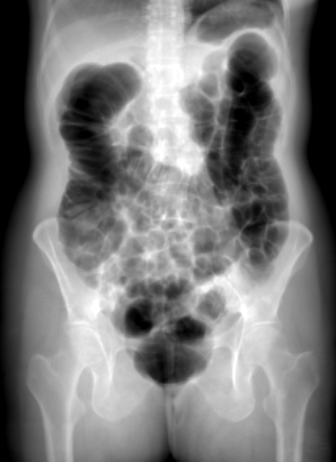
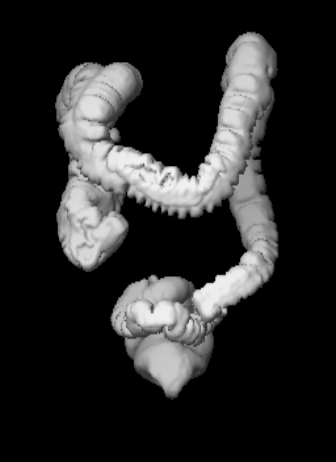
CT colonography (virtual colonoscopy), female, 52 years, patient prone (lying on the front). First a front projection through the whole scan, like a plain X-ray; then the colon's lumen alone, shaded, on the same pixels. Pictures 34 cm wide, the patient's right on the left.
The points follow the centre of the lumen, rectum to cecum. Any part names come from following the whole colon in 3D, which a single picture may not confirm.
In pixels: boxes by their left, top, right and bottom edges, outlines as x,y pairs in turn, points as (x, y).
Rectum: (170, 389) -> (182, 364) -> (184, 354) -> (191, 340).
Rectosigmoid region: (191, 340) -> (158, 342) -> (139, 326).
Sigmoid colon: (139, 326) -> (171, 312) -> (177, 292) -> (145, 300) -> (129, 324) -> (136, 318) -> (161, 317) -> (184, 329) -> (194, 326) -> (216, 304) -> (210, 311) -> (215, 298) -> (247, 274) -> (254, 271).
Junction of the sigmoid and descending colon: (254, 271) -> (262, 253) -> (258, 231) -> (253, 216).
Descending colon: (253, 216) -> (241, 180) -> (241, 142) -> (251, 103) -> (242, 75) -> (248, 66).
Splenic flexure: (248, 66) -> (253, 50) -> (250, 82) -> (250, 92).
Transverse colon: (250, 92) -> (235, 126) -> (227, 162) -> (205, 194) -> (166, 195) -> (133, 173) -> (98, 163) -> (86, 129) -> (102, 95) -> (112, 84).
Right colic (hepatic) flexure: (112, 84) -> (96, 87) -> (85, 100).
Ascending colon: (85, 100) -> (88, 138) -> (98, 175) -> (96, 185).
Cecum-ascending junction: (96, 185) -> (81, 214).
Cecum: (81, 214) -> (91, 241) -> (101, 240).
The colon measures 164 cm along its middle. It holds 1,790 mL of gas and 70 mL of fluid. Most fluid lies in the sigmoid colon (30 mL). Widest in the ascending colon, 4.3 cm. The splenic flexure is 17 cm and the hepatic flexure 13 cm above the top of the iliac crests.